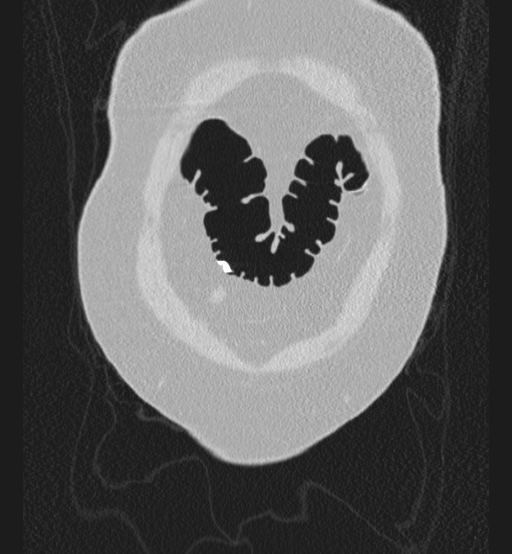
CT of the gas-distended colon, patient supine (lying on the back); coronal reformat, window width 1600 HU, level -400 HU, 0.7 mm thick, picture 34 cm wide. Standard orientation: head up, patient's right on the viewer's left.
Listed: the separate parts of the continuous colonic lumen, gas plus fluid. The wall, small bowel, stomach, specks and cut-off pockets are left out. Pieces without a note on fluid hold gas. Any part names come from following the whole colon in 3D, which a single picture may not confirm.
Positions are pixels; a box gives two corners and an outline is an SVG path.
Colon lumen: one piece.
1. Transverse colon near the right colic (hepatic) flexure, across the midline: outline M208 120L222 121L246 141L250 154L243 163L253 158L262 163V190L239 201L267 200L269 227L253 239L262 242L273 233L272 254L279 236L286 237L282 228L295 230L285 218L283 198L298 197L290 191L294 180L307 185L295 170L302 159L314 164L308 145L321 135L335 142L339 136L350 139L367 177L358 188L346 189L355 173L343 177V161H337L333 183L340 187L339 201L328 199L337 216L325 217L333 235L314 241L316 253L303 249L313 259L301 275L291 272L286 283L276 285L270 274L263 285L257 275L251 280L244 271L229 273L234 272L229 263L217 259L221 250H213L212 243L218 238L207 234L204 218L218 206L205 201L208 189L196 190L199 167L191 181L181 170L194 133Z; 3.3 cm wide; gas, with bright residue at its wall.